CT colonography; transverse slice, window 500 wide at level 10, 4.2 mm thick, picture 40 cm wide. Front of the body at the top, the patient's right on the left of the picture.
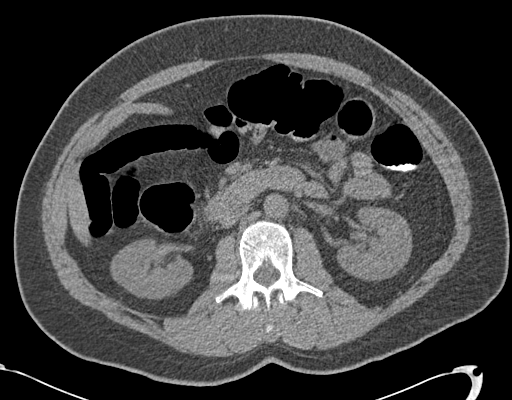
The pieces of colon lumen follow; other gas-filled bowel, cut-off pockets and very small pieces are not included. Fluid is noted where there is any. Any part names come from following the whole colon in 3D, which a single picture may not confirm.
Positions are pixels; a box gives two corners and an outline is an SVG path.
Patient supine: fluid settles along the back wall.
The slice lies about 10 cm above the top of the iliac crests. Colon lumen: 3 pieces.
1. Colon, on the patient's right: x1=141 y1=184 x2=192 y2=230; 3.0 cm wide.
2. Colon, near the midline: outline M282 65L287 69V79L292 74L300 76L297 84L300 93L311 81L326 82L334 89L338 106L319 121L308 136L296 134L295 127L279 131L274 117L268 122L244 118L229 104V93L237 83Z; 3.6 cm wide.
3. Colon, on the patient's left: x1=372 y1=125 x2=420 y2=169; 3.1 cm wide; 10% of it is fluid, contrast-tagged, about 570 HU, up to 7 mm deep, fluid at x1=383 y1=161 x2=415 y2=169.